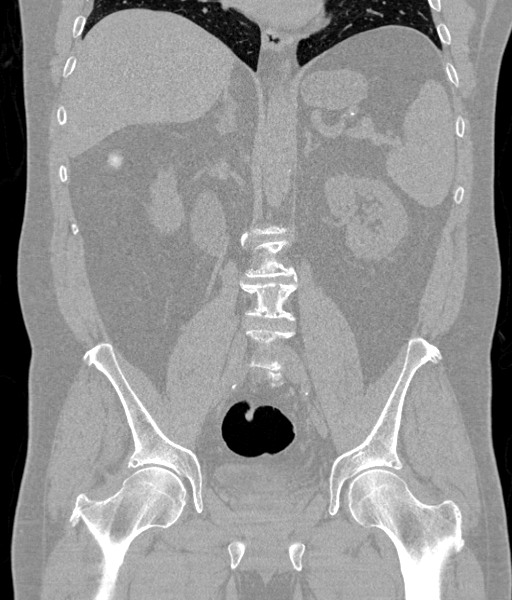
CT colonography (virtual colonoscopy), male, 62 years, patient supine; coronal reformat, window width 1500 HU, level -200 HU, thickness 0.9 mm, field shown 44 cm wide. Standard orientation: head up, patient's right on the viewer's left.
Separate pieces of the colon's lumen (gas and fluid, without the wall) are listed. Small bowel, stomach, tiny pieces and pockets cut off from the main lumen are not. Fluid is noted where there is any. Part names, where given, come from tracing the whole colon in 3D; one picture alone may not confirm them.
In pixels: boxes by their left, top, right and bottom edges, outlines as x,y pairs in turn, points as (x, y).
The open lumen of the colon shows in 2 places.
| Part | Side | Place | Width | Content |
| --- | --- | --- | --- | --- |
| ascending colon | on the patient's right | (l=109, t=154, r=120, b=166) | 1.0 cm | fluid-filled, almost no gas, contrast-tagged, about 230 HU |
| sigmoid colon | near the midline | (l=222, t=402, r=293, b=456) | 3.5 cm | gas |